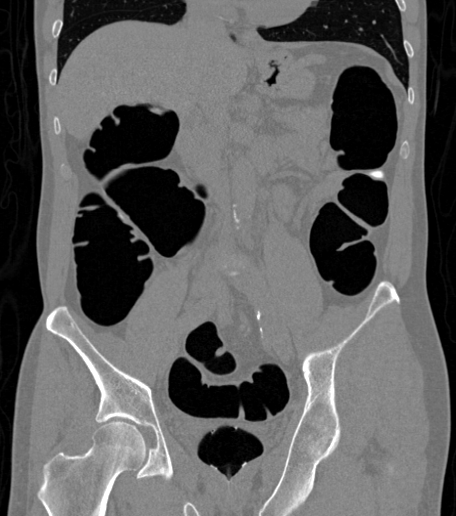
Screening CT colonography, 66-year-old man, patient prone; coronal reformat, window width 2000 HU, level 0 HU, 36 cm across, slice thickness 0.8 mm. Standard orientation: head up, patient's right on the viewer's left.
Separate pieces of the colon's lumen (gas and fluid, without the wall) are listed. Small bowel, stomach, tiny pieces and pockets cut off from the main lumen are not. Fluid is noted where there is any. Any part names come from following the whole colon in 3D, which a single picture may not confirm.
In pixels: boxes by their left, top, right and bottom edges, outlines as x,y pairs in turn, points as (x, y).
Colon lumen: 9 pieces.
1. Ascending colon near the cecum, on the patient's right: outline (90,194,101,198,122,223,131,227,128,231,133,235,129,241,142,241,148,248,136,259,139,262,148,258,152,265,125,316,110,325,99,324,84,312,77,285,74,249,89,241,73,242,76,218,83,216,80,211,100,207,80,205); 5.1 cm wide.
2. Transverse colon running into the hepatic flexure, on the patient's right: outline (121,105,146,106,149,112,159,116,173,112,178,121,177,131,166,156,139,163,126,162,99,178,86,167,84,154,87,149,96,152,90,141,93,133,103,128,101,122,105,118,110,117,116,126,120,124,114,110); 3.9 cm wide.
3. Transverse colon, on the patient's right: outline (143,167,173,171,178,177,176,185,189,190,204,207,194,237,171,256,161,254,106,191,112,180,128,170); 4.7 cm wide.
4. Sigmoid colon, across the midline: outline (179,358,187,360,199,372,200,383,207,388,232,385,238,390,243,382,252,384,253,374,261,373,262,366,271,364,285,378,287,401,273,415,264,405,265,419,262,420,246,419,240,401,236,417,191,415,181,410,169,395,170,372); 2.7 cm wide.
5. Sigmoid colon near the rectum, near the midline: outline (208,321,214,326,215,333,221,342,221,345,214,351,214,357,220,357,227,352,233,358,234,368,227,373,211,371,205,366,204,360,195,358,186,349,188,336); 2.3 cm wide.
6. Rectum, near the midline: outline (230,427,235,431,239,429,254,436,262,446,262,452,259,455,247,461,244,460,232,475,229,463,222,466,226,467,224,473,212,463,208,464,203,461,198,454,199,446,207,434,213,435,221,428); 2.8 cm wide.
7. Descending colon, on the patient's left: (l=310, t=203, r=375, b=294); 3.2 cm wide.
8. Descending colon running into the left colic (splenic) flexure, on the patient's left: (l=330, t=67, r=396, b=169); 5.0 cm wide.
9. Descending colon, on the patient's left: (l=338, t=174, r=387, b=225); 3.0 cm wide; gas-filled; some tagged residue lies along the wall.